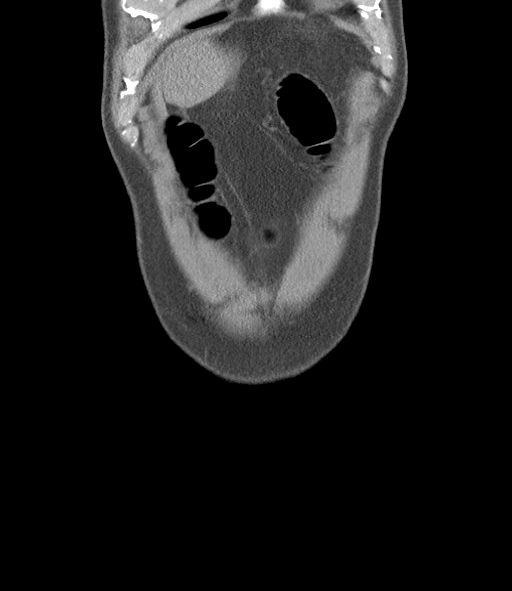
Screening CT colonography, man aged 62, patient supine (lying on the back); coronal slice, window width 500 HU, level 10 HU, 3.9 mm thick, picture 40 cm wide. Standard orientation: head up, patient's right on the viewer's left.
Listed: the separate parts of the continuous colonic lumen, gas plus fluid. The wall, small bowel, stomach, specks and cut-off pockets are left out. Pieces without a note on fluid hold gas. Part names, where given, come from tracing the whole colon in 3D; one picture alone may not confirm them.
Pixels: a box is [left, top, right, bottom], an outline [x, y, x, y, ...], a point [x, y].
Colon lumen: 5 pieces.
1. Hepatic flexure, on the patient's right: outline [186, 126, 193, 128, 197, 132, 198, 137, 183, 146, 180, 150, 176, 151, 172, 141, 172, 134, 178, 129]; 1.4 cm wide.
2. Transverse colon near the hepatic flexure, on the patient's right: [178, 142, 212, 181]; 2.1 cm wide.
3. Transverse colon, on the patient's right: [195, 187, 208, 196]; 0.6 cm wide.
4. Transverse colon, near the midline: [205, 209, 227, 233]; 1.5 cm wide.
5. Transverse colon, on the patient's left: [279, 77, 332, 143]; 3.3 cm wide.